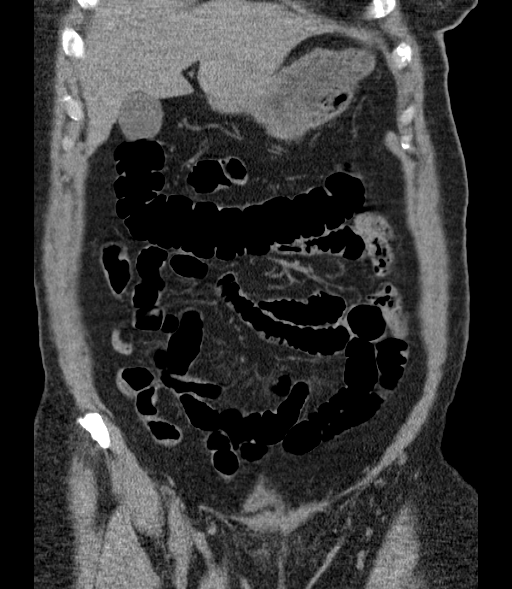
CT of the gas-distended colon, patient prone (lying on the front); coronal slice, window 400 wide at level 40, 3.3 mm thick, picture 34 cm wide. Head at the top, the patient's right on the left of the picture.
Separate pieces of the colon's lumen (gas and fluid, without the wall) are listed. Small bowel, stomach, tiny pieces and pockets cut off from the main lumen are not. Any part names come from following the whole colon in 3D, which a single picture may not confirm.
Pixels: a box is [left, top, right, bottom], an outline [x, y, x, y, ...], a point [x, y].
The open lumen of the colon shows in one place.
1. Transverse colon near the right colic (hepatic) flexure, across the midline: outline [152, 142, 162, 159, 159, 168, 147, 172, 158, 173, 162, 183, 148, 189, 154, 194, 143, 206, 160, 196, 165, 204, 179, 196, 190, 202, 192, 213, 209, 204, 219, 213, 235, 210, 243, 217, 250, 207, 293, 202, 313, 190, 333, 199, 326, 183, 335, 175, 356, 179, 361, 203, 332, 227, 323, 222, 319, 234, 274, 239, 261, 251, 244, 245, 225, 258, 216, 244, 210, 256, 186, 250, 181, 242, 163, 246, 134, 235, 126, 222, 132, 213, 121, 216, 117, 207, 128, 198, 116, 187, 128, 176, 126, 168, 118, 168, 124, 159, 118, 152]; 2.8 cm wide; no fluid.